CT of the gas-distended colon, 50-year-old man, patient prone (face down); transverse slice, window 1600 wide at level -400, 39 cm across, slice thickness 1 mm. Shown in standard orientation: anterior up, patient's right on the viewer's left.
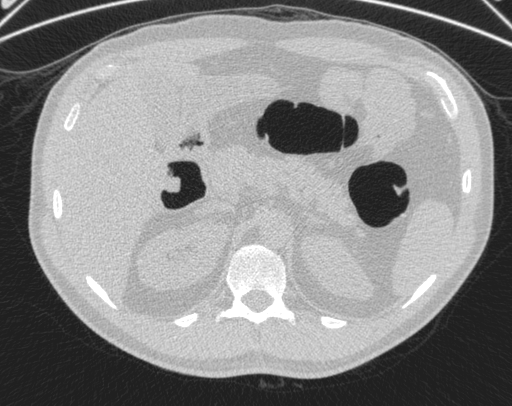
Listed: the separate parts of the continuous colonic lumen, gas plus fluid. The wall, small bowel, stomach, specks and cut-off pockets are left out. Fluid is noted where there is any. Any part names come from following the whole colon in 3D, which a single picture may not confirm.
Boxes give (left top right bottom), outlines (x y x y ...) and points (x y), in pixels.
The slice lies about 19 cm above the top of the iliac crests. Colon lumen: 2 pieces.
1. Transverse colon near the splenic flexure, on the patient's left: (257 101 357 153); 3.6 cm wide.
2. Descending colon near the splenic flexure, on the patient's left: (349 162 408 226); 3.2 cm wide.